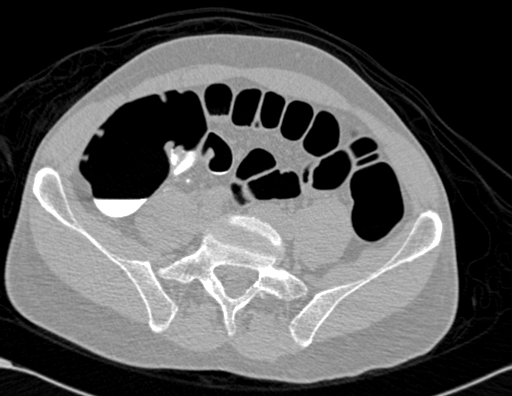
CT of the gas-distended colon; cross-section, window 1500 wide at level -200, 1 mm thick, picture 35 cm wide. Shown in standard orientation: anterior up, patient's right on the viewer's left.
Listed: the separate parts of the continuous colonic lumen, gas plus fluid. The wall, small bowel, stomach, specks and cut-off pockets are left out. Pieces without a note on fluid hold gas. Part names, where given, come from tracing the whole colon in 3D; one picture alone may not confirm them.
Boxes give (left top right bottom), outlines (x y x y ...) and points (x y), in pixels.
The fluid lies against the posterior wall of the bowel, so the patient is supine (face up).
Level: about 4 cm below the top of the iliac crests. The open lumen of the colon shows in 3 places.
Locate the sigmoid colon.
On the patient's left, (351 138 376 156), 1.1 cm wide.
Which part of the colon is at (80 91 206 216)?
Cecum, 5.1 cm wide, fluid fills about 10%, contrast-tagged, about 950 HU, up to 14 mm deep, fluid at (94 197 147 216).
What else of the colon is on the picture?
Junction of the sigmoid and descending colon, on the patient's left, (351 163 402 240), 3.2 cm wide.
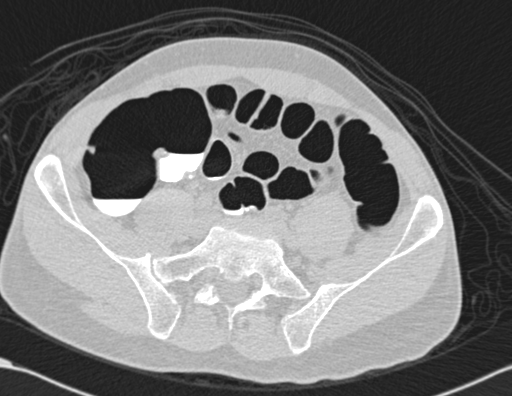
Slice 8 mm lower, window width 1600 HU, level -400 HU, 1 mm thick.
2 separate pieces of colon lumen.
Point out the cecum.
On the patient's right, outline (174 89 196 92 210 122 210 133 197 167 176 181 167 181 166 149 159 146 151 153 155 179 142 200 121 215 101 211 94 202 91 180 83 164 86 151 92 155 96 151 96 146 89 144 92 134 123 103), 4.4 cm wide, fluid fills about 15%, tagged (1410 HU), up to 22 mm deep, fluid at (165 150 202 181) and (94 197 142 215).
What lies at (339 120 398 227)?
Sigmoid colon near the descending colon, 3.0 cm wide.
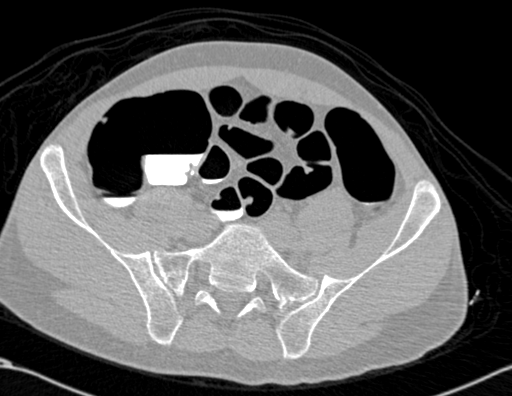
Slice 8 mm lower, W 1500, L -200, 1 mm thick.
Colon lumen: 2 pieces.
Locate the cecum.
On the patient's right, (88 90 211 206), 5.1 cm wide, about 15% fluid, tagged (1530 HU), up to 22 mm deep, fluid at (145 153 201 185) and (104 196 135 206).
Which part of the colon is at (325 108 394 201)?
Sigmoid colon near the descending colon, 3.5 cm wide.